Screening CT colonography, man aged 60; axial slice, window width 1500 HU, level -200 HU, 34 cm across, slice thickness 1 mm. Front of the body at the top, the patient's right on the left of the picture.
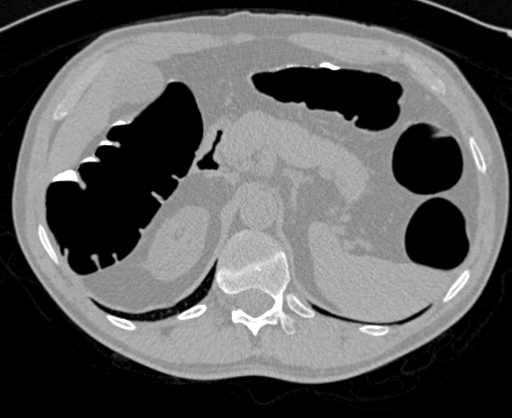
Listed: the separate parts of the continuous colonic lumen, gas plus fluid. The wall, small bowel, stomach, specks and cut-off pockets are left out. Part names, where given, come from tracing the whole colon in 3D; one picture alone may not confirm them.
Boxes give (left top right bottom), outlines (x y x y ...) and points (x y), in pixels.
Position: prone (face down), as the fluid layers on the front side.
The slice lies about 14 cm above the iliac crests. 4 separate pieces of colon lumen.
| Part | Side | Place | Width | Content |
| --- | --- | --- | --- | --- |
| transverse colon running into the right colic (hepatic) flexure | on the patient's right | outline (177 82 192 94 202 127 186 173 180 177 170 175 177 184 165 199 150 191 160 205 147 224 137 229 139 237 126 255 118 259 114 251 110 255 114 261 101 267 99 255 94 252 89 258 96 270 78 273 69 263 69 249 64 247 62 253 48 224 46 196 52 178 72 170 79 188 85 190 80 166 99 163 95 153 101 146 121 146 118 140 107 137 109 131 130 124 170 83) | 4.5 cm | a little fluid, tagged bright, near 1500 HU, up to 9 mm deep, fluid at (51 170 77 183) |
| transverse colon | on the patient's left | outline (322 63 338 66 340 70 377 74 398 83 401 93 396 100 395 120 380 129 360 127 356 125 357 114 347 119 335 109 310 108 304 100 281 101 260 91 252 79 256 74 289 68 318 69) | 3.0 cm | a little fluid, tagged (1150 HU), up to 5 mm deep, fluid at (319 63 339 70) |
| transverse colon | on the patient's left | (393 124 461 193) | 3.8 cm | filled with gas |
| descending colon | on the patient's left | (405 198 468 268) | 3.8 cm | filled with gas |
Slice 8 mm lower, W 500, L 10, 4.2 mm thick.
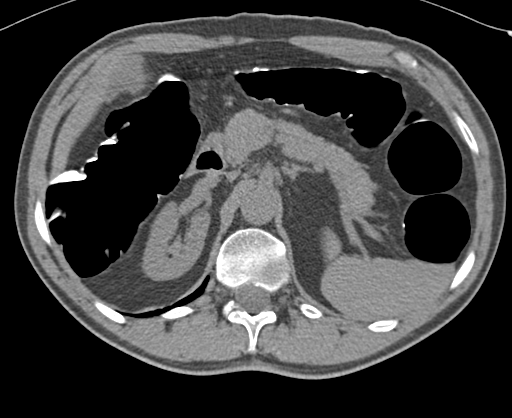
Colon lumen: 4 pieces.
| Part | Side | Place | Width | Content |
| --- | --- | --- | --- | --- |
| transverse colon running into the right colic (hepatic) flexure | on the patient's right | outline (167 78 176 78 184 86 184 110 198 126 189 159 170 189 154 193 155 202 137 222 126 246 118 248 117 256 113 259 111 247 106 245 101 252 107 265 93 274 81 275 68 260 64 243 57 240 51 229 54 220 59 219 63 225 69 215 59 196 60 184 53 182 70 171 86 179 86 167 100 158 100 148 118 144 119 134 132 125 125 119 108 134 109 118 149 98) | 4.8 cm | a little fluid, tagged (1150 HU), up to 10 mm deep, fluid at (53 171 85 185) |
| transverse colon | on the patient's left | outline (255 68 266 72 310 69 373 74 399 87 403 110 389 133 367 144 355 135 356 128 348 124 355 115 352 111 345 116 339 109 323 114 307 108 303 101 278 102 273 96 259 98 251 94 239 75 250 75) | 3.3 cm | under 5% fluid, tagged (290 HU), up to 5 mm deep, fluid at (250 68 265 74) |
| transverse colon | on the patient's left | (389 123 460 193) | 4.3 cm | filled with gas |
| descending colon | on the patient's left | (406 195 468 260) | 3.9 cm | gas only |
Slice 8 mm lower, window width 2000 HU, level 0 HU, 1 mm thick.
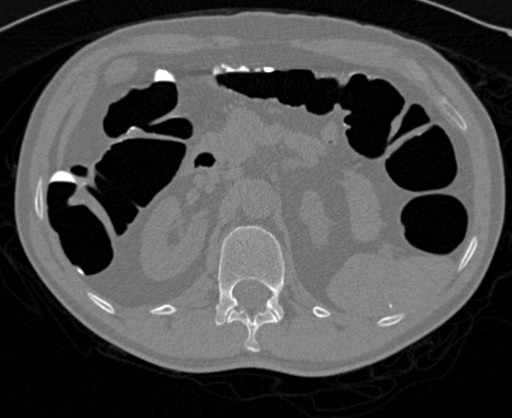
Colon lumen: 8 pieces.
| Part | Side | Place | Width | Content |
| --- | --- | --- | --- | --- |
| right colic (hepatic) flexure running into the ascending colon | on the patient's right | outline (58 171 68 172 76 180 66 205 85 206 102 224 109 240 111 259 97 272 86 274 78 264 72 263 65 253 59 233 50 222 48 181) | 3.0 cm | fluid fills about 5%, tagged bright, near 1110 HU, up to 9 mm deep, fluid at (48 171 76 184) |
| ascending colon | on the patient's right | (71 166 86 175) | 0.6 cm | no fluid |
| transverse colon running into the right colic (hepatic) flexure | on the patient's right | outline (129 139 178 142 184 145 184 153 170 180 144 206 133 203 137 212 118 234 107 211 88 187 100 191 95 178 97 175 105 178 96 164 114 144) | 4.1 cm | gas only |
| transverse colon | on the patient's right | outline (159 69 172 75 176 102 169 111 147 124 152 126 170 119 185 119 191 126 190 135 183 138 146 131 134 124 117 136 108 135 104 129 104 119 110 105 134 89 150 87 154 82 155 71) | 2.3 cm | 5% of it is fluid, tagged (1200 HU), up to 10 mm deep, fluid at (154 69 174 83) |
| transverse colon | on the patient's left | outline (221 65 271 67 281 72 309 70 316 80 333 79 340 88 360 74 368 81 387 82 403 103 389 123 382 153 370 157 350 144 346 131 351 125 344 119 352 111 339 102 324 113 316 113 304 103 292 105 276 96 251 97 218 82 214 68) | 3.1 cm | 5% of it is fluid, tagged (610 HU), up to 7 mm deep, fluid at (214 65 273 75) |
| transverse colon | on the patient's left | (386 126 456 190) | 3.6 cm | no fluid |
| transverse colon | on the patient's left | outline (414 104 420 106 423 109 428 118 428 121 402 133 390 142 400 129 403 119 410 109 410 107) | 1.3 cm | gas-filled, no fluid |
| descending colon | on the patient's left | (401 195 466 253) | 3.8 cm | filled with gas |